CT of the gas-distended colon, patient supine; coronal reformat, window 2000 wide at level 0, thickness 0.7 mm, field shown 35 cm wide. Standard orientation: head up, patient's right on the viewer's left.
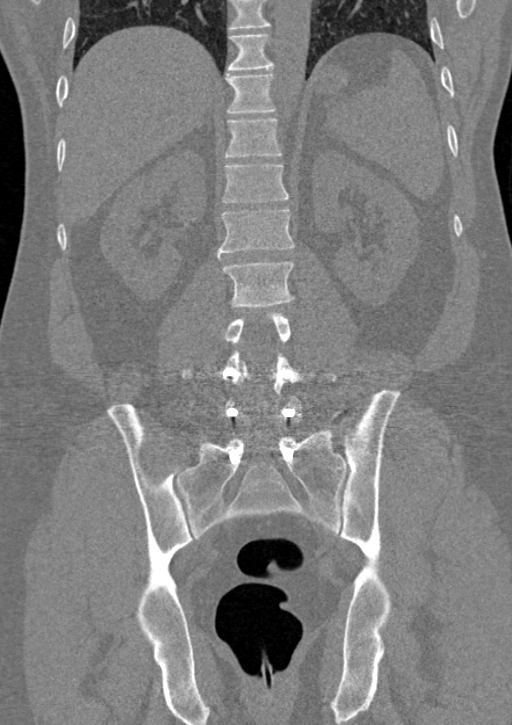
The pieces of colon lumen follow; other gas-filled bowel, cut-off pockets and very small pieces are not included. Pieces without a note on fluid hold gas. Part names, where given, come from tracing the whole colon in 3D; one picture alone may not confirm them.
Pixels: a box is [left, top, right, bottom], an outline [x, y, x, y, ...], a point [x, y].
The open lumen of the colon shows in 2 places.
Rectum, near the midline, at [216, 583, 301, 675]: 4.4 cm wide. Upper rectum or lowest sigmoid colon, near the midline, at [238, 539, 301, 576]: 2.1 cm wide.